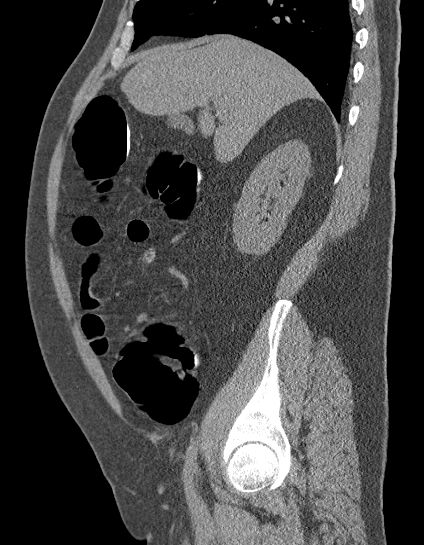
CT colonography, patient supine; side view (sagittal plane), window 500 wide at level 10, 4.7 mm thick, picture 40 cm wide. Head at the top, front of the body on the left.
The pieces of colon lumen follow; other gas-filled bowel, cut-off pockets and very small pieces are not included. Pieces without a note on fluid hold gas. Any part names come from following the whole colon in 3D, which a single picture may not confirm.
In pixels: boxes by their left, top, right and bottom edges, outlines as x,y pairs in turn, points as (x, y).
The plane lies 9 cm right of the midline. 3 separate pieces of colon lumen.
1. Transverse colon: (l=73, t=97, r=129, b=177); 4.7 cm wide; a trace of fluid.
2. Cecum near the ascending colon: outline (162,326,180,339,176,346,191,353,191,362,194,357,196,359,187,367,174,348,170,352,177,357,158,350,143,353,169,369,183,385,187,377,195,384,186,414,172,422,152,417,152,403,136,401,113,372,118,362,140,355,124,351,132,345,149,342,152,339,147,330); 4.0 cm wide; a trace of fluid.
3. Right colic (hepatic) flexure running into the ascending colon: outline (163,157,178,158,180,160,176,165,178,170,184,165,188,165,194,168,199,177,192,187,192,199,188,209,177,216,168,211,166,207,173,205,183,195,179,194,168,202,161,199,161,196,171,186,170,182,161,191,157,187,154,196,148,189,149,171); 2.2 cm wide; almost all gas.